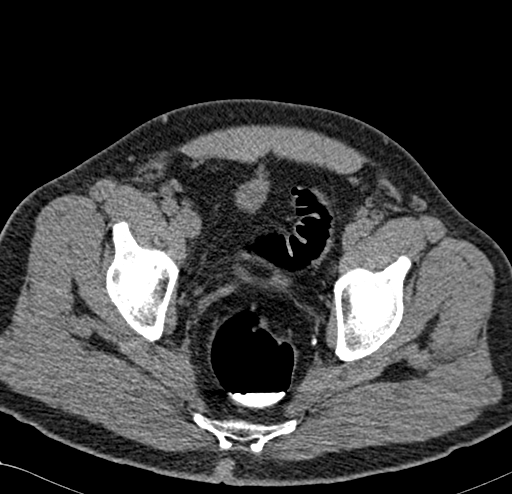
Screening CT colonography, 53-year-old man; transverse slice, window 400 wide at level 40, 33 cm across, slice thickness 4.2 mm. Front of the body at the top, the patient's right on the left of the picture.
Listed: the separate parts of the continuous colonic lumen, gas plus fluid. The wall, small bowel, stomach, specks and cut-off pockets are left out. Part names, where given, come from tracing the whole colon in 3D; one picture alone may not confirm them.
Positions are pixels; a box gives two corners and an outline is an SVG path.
Patient supine: fluid settles along the posterior wall.
The slice lies about 12 cm below the iliac crests. The open lumen of the colon shows in 2 places.
1. Rectum, near the midline: x1=213 y1=317 x2=292 y2=406; 4.1 cm wide; about 15% fluid, contrast-tagged, about 590 HU, up to 11 mm deep, fluid at x1=229 y1=390 x2=284 y2=406.
2. Sigmoid colon, on the patient's left: outline M309 218L324 222L327 225L325 227L326 236L319 250L305 262L301 263L289 264L278 261L271 256V251L267 246L268 242L270 243L273 238L277 240L281 237L286 254L292 261L295 253L290 240L291 237L302 245L308 244V238L298 231V227H306L308 224L303 220Z; 1.3 cm wide; gas-filled, no fluid.